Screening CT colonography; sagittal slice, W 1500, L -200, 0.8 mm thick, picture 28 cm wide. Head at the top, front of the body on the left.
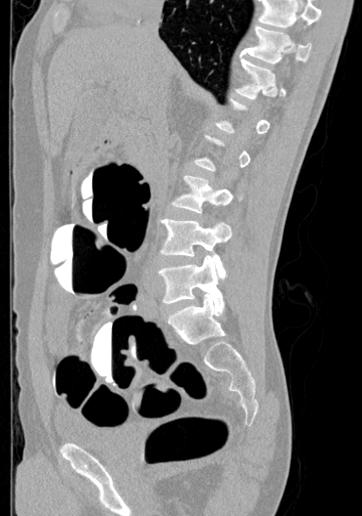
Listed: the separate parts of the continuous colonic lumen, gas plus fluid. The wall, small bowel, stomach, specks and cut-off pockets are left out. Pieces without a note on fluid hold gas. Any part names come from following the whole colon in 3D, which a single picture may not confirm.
Boxes give (left top right bottom), outlines (x y x y ...) and points (x y), in pixels.
Patient prone (face down): fluid settles along the anterior wall.
The plane lies 2 cm right of the midline. Colon lumen: 8 pieces.
1. Transverse colon: (51 224 125 294); 3.9 cm wide; fluid fills about 35%, tagged (890 HU), up to 20 mm deep, fluid at (51 224 76 294).
2. Sigmoid colon: outline (68 356 76 356 80 361 86 362 95 378 91 388 76 407 69 403 66 392 58 393 57 387 53 386 53 376 57 372 58 364); 2.8 cm wide.
3. Transverse colon: (81 164 149 251); 4.2 cm wide; about 15% fluid, contrast-tagged, about 910 HU, up to 11 mm deep, fluid at (81 171 94 221) and (98 223 108 238).
4. Sigmoid colon: (82 385 127 426); 2.8 cm wide.
5. Sigmoid colon: outline (123 316 140 316 145 323 154 324 160 330 166 346 175 354 165 371 158 373 150 367 147 358 138 357 136 337 130 334 127 348 119 350 125 356 122 365 134 371 126 387 120 387 115 381 107 381 92 363 97 333 110 321); 2.4 cm wide; about 30% fluid, contrast-tagged, about 1010 HU, up to 19 mm deep, fluid at (92 321 115 382).
6. Sigmoid colon: (139 385 180 417); 2.1 cm wide.
7. Rectum: (145 418 227 463); 3.2 cm wide.
8. Upper rectum or lowest sigmoid colon: outline (183 362 190 363 200 375 205 386 205 393 203 396 198 398 191 396 183 386 178 385 171 379 171 375); 1.7 cm wide.